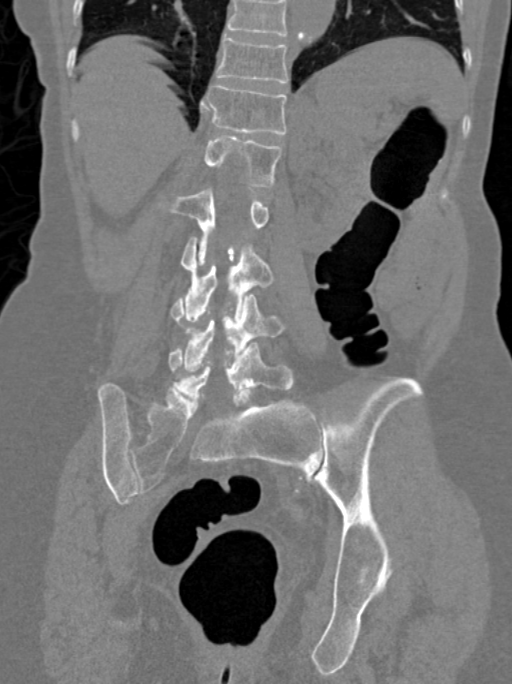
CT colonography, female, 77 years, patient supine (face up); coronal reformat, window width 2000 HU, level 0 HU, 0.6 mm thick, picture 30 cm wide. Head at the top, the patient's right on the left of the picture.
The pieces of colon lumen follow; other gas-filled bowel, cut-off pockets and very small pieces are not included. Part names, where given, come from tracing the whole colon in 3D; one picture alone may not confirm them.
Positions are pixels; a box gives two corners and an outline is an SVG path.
4 separate pieces of colon lumen.
1. Sigmoid colon near the rectum, on the patient's right: outline M233 476H244L257 483L259 496L255 506L236 514L223 512L219 521L206 523L207 529L196 526L193 548L179 563L159 559L154 549V527L172 498L182 490L192 489L202 479L217 482L227 494Z; 2.5 cm wide; no fluid.
2. Rectum: x1=180 y1=531 x2=276 y2=643; 5.1 cm wide; filled with gas.
3. Descending colon, on the patient's left: outline M371 202L389 210L398 220L385 256L363 289L371 302L367 313L375 315L378 322L371 328L376 332L382 330L386 343L375 351L384 354L381 361L354 364L344 350L353 337L337 339L331 332V322L319 310L316 292L329 289L330 284L318 282L316 265L322 254L330 253L352 230Z; 2.9 cm wide; almost all gas.
4. Descending colon near the left colic (splenic) flexure, on the patient's left: outline M418 108L428 109L443 128V149L427 173L419 196L406 207L397 208L373 190L372 168L392 135L409 113Z; 3.2 cm wide; gas-filled, no fluid.